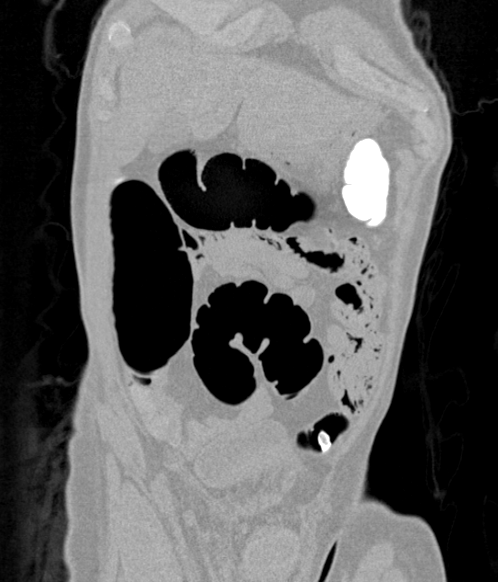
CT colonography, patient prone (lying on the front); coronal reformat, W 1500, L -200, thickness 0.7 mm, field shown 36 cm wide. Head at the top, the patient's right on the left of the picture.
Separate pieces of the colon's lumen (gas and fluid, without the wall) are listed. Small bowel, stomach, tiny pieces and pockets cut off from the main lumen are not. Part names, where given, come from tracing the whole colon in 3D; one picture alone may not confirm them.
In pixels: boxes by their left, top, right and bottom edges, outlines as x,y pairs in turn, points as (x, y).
Colon lumen: 5 pieces.
| Part | Side | Place | Width | Content |
| --- | --- | --- | --- | --- |
| ascending colon near the cecum | on the patient's right | (l=111, t=180, r=192, b=372) | 5.7 cm | gas-filled, no fluid |
| transverse colon | across the midline | (l=159, t=151, r=313, b=230) | 3.9 cm | gas only |
| sigmoid colon | across the midline | (l=192, t=281, r=322, b=403) | 3.6 cm | gas-filled, no fluid |
| sigmoid colon | on the patient's left | outline (332,414,342,416,346,422,345,428,336,435,332,442,330,435,323,429,320,429,316,435,317,444,320,449,314,448,310,444,302,445,298,441,300,434,303,433,308,437,309,434,311,434,315,429,314,426,316,423,326,416) | 1.4 cm | gas-filled; some tagged residue lies along the wall |
| transverse colon | on the patient's left | (l=342, t=139, r=389, b=225) | 3.2 cm | fluid-filled, almost no gas, tagged bright, near 1100 HU |